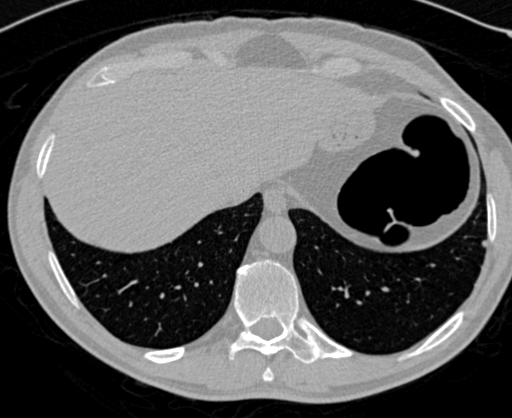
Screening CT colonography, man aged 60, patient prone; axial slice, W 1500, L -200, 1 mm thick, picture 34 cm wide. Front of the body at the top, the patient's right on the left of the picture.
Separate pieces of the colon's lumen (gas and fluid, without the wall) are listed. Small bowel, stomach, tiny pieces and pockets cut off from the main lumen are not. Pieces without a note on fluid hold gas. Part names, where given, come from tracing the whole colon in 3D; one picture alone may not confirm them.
Positions are pixels; a box gives two corners and an outline is an SVG path.
Height: about 21 cm above the top of the iliac crests. Colon lumen: one piece.
1. Descending colon running into the splenic flexure, on the patient's left: outline M421 116L441 119L462 142L468 164L467 188L455 208L424 225L398 220L394 210L387 207L391 221L382 232L394 225L408 232L405 240L391 245L348 224L339 212L338 197L358 167L376 154L396 149L417 158L421 152L406 144L402 136L407 125Z; 4.3 cm wide.